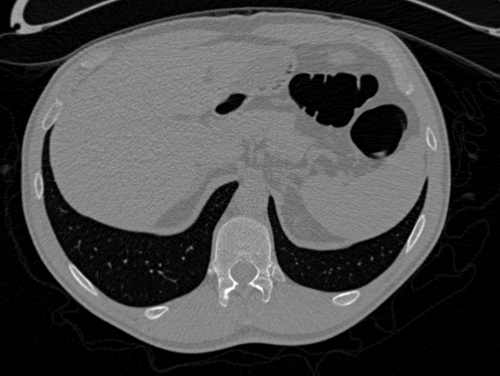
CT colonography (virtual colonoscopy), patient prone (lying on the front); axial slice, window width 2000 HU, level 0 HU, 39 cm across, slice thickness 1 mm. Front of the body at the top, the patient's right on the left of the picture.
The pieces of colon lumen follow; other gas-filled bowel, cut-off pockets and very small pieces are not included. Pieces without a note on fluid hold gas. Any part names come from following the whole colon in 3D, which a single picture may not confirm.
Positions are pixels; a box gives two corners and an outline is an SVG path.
The slice lies about 15 cm above the top of the iliac crests. The open lumen of the colon shows in 2 places.
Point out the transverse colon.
On the patient's left, x1=289 y1=73 x2=377 y2=126, 3.2 cm wide.
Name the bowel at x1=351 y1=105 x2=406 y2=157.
Descending colon near the left colic (splenic) flexure, 3.3 cm wide.